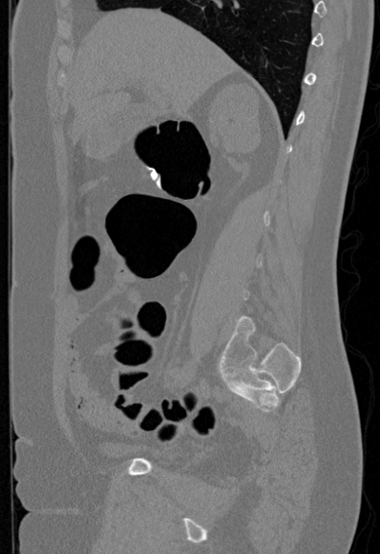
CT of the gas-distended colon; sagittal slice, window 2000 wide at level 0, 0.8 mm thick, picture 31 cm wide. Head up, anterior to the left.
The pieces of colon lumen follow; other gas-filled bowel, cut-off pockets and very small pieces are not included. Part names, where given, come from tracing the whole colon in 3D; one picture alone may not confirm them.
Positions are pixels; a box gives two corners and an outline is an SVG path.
The fluid lies against the anterior wall of the bowel, so the patient is prone (face down).
The plane lies 4 cm right of the midline. Colon lumen: 4 pieces.
1. Sigmoid colon: x1=70 y1=236 x2=98 y2=290; 2.1 cm wide; gas-filled, no fluid.
2. Transverse colon: x1=106 y1=194 x2=195 y2=277; 5.8 cm wide; filled with gas.
3. Cecum: x1=116 y1=340 x2=150 y2=365; 2.1 cm wide; gas only.
4. Transverse colon running into the right colic (hepatic) flexure: x1=135 y1=121 x2=209 y2=198; 4.8 cm wide; a little fluid, tagged bright, near 990 HU, up to 11 mm deep, fluid at x1=148 y1=169 x2=161 y2=186.